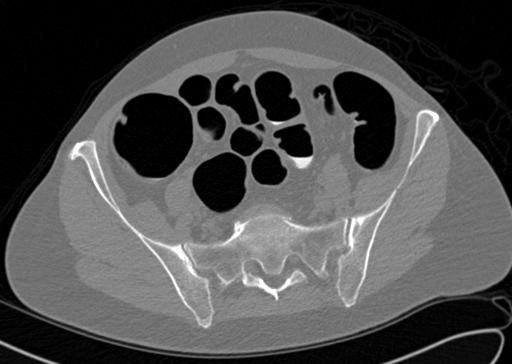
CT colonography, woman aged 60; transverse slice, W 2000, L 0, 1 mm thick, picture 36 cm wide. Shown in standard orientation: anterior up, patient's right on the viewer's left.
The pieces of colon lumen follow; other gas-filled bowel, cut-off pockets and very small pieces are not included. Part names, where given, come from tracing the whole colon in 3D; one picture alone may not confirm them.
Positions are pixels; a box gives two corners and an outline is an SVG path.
Position: supine, as the fluid layers on the back side.
Level: about 5 cm below the top of the iliac crests. Colon lumen: 6 pieces.
1. Cecum, on the patient's right: x1=114 y1=94 x2=191 y2=176; 4.8 cm wide; filled with gas.
2. Sigmoid colon, on the patient's right: x1=193 y1=153 x2=245 y2=211; 3.5 cm wide; gas-filled, no fluid.
3. Sigmoid colon, near the midline: x1=252 y1=150 x2=286 y2=184; 2.0 cm wide; no fluid.
4. Sigmoid colon, near the midline: x1=255 y1=72 x2=299 y2=120; 2.4 cm wide; gas-filled; some tagged residue lies along the wall.
5. Sigmoid colon, on the patient's left: outline M302 124L304 125L302 129L309 136L312 158L306 166L299 167L289 158V154L286 150L279 145L282 141L281 137H277L274 134L279 130Z; 1.9 cm wide; 20% of it is fluid, tagged bright, near 840 HU, up to 10 mm deep, fluid at x1=289 y1=154 x2=312 y2=167.
6. Sigmoid colon near the descending colon, on the patient's left: outline M345 72L357 73L374 81L391 97L395 120L393 142L387 157L377 167H366L356 160L355 129L367 121L356 119L359 112L345 111L338 100L334 80Z; 2.7 cm wide; no fluid.